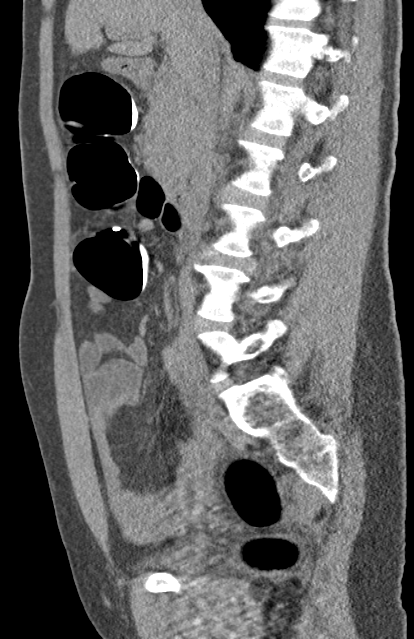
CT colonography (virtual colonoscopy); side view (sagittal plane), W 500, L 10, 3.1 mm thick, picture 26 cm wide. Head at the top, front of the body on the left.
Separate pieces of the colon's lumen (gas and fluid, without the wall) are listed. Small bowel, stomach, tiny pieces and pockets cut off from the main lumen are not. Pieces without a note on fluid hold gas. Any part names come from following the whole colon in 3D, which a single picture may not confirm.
Boxes give (left top right bottom), outlines (x y x y ...) and points (x y), in pixels.
Patient supine (face up): fluid settles along the back wall.
The plane lies 2 cm right of the midline. 5 separate pieces of colon lumen.
1. Hepatic flexure: (60 74 137 133); 3.1 cm wide; 5% of it is fluid, contrast-tagged, about 830 HU, up to 5 mm deep, fluid at (130 97 137 127).
2. Transverse colon: (68 144 135 208); 3.4 cm wide.
3. Transverse colon: (74 230 147 297); 3.1 cm wide; 5% of it is fluid, tagged (620 HU), up to 6 mm deep, fluid at (138 246 147 289).
4. Upper rectum or lowest sigmoid colon: (228 464 276 523); 2.6 cm wide.
5. Rectum near the sigmoid colon: (248 542 292 565); 1.5 cm wide.